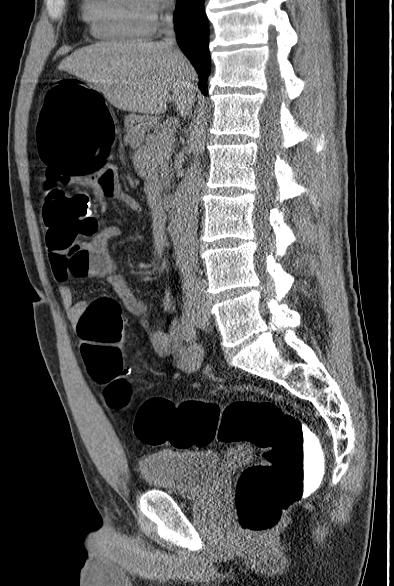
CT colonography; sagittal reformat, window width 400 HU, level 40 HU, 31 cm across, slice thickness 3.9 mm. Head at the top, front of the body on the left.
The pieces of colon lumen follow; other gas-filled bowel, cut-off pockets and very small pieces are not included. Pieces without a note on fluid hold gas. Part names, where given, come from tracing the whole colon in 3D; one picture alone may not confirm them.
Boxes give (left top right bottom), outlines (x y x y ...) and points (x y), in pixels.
Position: supine (lying on the back), as the fluid layers on the posterior side.
The plane lies in the midline. The open lumen of the colon shows in 7 places.
Colonic loop at (37 92 113 174): 4.6 cm wide. Colonic loop at outline (77 196 86 197 87 200 83 205 87 206 84 208 84 213 79 214 76 219 78 221 87 218 93 219 96 223 94 230 90 233 77 230 70 243 65 247 52 248 48 246 46 237 50 225 45 222 44 208 63 197 70 201): 2.3 cm wide, gas-filled; some tagged residue lies along the wall. Colonic loop at (77 300 121 340): 2.8 cm wide. Colonic loop at (81 345 120 381): 2.5 cm wide. Colonic loop at (105 381 129 406): 1.7 cm wide. Colonic loop at (134 399 217 447): 3.1 cm wide. Colonic loop at outline (237 403 269 404 293 423 304 425 317 438 322 452 323 473 318 486 281 507 274 523 263 528 243 525 238 486 249 469 275 465 265 456 274 447 258 445 248 438 226 441 219 437 227 408): 3.9 cm wide, 15% of it is fluid, contrast-tagged, about 980 HU, up to 19 mm deep, fluid at (300 425 323 497).